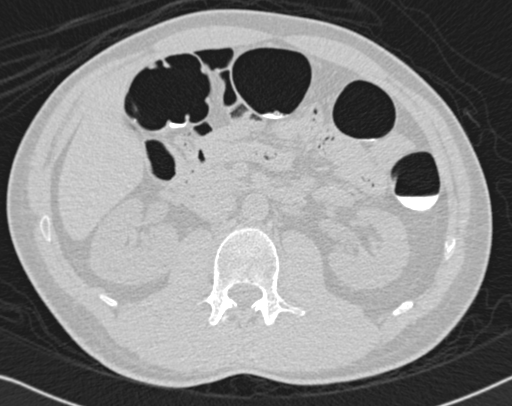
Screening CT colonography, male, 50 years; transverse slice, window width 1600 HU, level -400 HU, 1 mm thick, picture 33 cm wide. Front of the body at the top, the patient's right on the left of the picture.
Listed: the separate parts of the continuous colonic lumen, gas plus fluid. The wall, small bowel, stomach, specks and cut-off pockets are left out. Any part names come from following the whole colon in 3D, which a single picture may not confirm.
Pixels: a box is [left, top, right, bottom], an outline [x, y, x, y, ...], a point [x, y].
Position: supine, as the fluid layers on the back side.
Level: about 8 cm above the top of the iliac crests. 4 separate pieces of colon lumen.
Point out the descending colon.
On the patient's left, [392, 152, 438, 210], 2.7 cm wide, fluid fills about 25%, tagged (910 HU), up to 12 mm deep, fluid at [398, 193, 437, 210].
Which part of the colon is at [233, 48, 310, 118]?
Transverse colon, 4.2 cm wide, a little fluid, contrast-tagged, about 450 HU, up to 5 mm deep, fluid at [262, 111, 285, 118].
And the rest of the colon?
Hepatic flexure running into the ascending colon, on the patient's right, [125, 54, 209, 129], 3.6 cm wide, under 5% fluid, tagged (770 HU), up to 5 mm deep, fluid at [168, 120, 185, 127].
Transverse colon, on the patient's left, [333, 81, 394, 137], 3.5 cm wide, filled with gas.
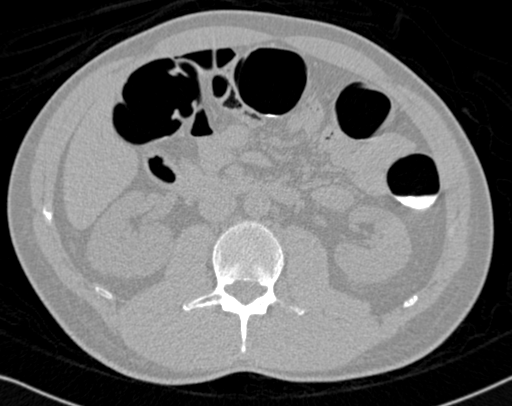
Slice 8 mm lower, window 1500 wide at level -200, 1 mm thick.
The open lumen of the colon shows in 4 places.
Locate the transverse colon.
Near the midline, [235, 49, 305, 113], 4.1 cm wide, gas only; on the patient's left, [336, 83, 389, 138], 2.9 cm wide, filled with gas.
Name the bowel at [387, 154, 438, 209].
Descending colon, 3.1 cm wide, 20% of it is fluid, contrast-tagged, about 860 HU, up to 11 mm deep, fluid at [395, 193, 436, 209].
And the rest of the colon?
Hepatic flexure running into the ascending colon, on the patient's right, [113, 59, 199, 143], 3.4 cm wide, filled with gas.
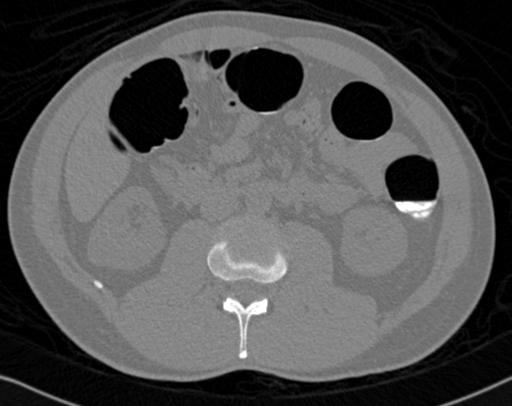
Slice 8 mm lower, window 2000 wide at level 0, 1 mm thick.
The open lumen of the colon shows in 4 places.
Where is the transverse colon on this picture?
Near the midline, [226, 49, 302, 110], 3.8 cm wide, gas, with bright residue at its wall; on the patient's left, [332, 82, 391, 138], 3.5 cm wide, gas-filled, no fluid.
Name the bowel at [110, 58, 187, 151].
Ascending colon near the hepatic flexure, 4.2 cm wide, gas only.
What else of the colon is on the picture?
Descending colon, on the patient's left, [386, 156, 437, 218], 3.2 cm wide, 20% of it is fluid, tagged (1020 HU), up to 13 mm deep, fluid at [395, 198, 434, 218].